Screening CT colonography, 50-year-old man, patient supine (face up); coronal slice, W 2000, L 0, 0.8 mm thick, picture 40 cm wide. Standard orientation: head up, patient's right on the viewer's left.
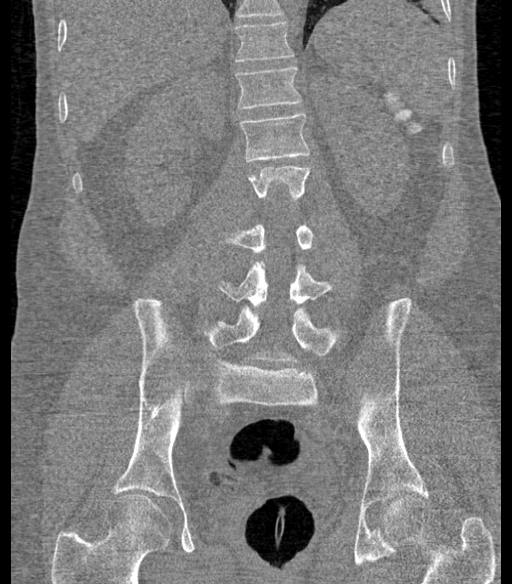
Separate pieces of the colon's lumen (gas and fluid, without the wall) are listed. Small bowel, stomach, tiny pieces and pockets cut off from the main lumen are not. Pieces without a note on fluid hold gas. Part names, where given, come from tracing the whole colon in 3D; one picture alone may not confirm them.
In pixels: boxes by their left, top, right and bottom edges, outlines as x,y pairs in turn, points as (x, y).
3 separate pieces of colon lumen.
| Part | Side | Place | Width | Content |
| --- | --- | --- | --- | --- |
| colon | near the midline | (l=231, t=420, r=298, b=464) | 2.3 cm | gas |
| rectum | near the midline | outline (281,497,293,497,300,501,311,514,313,528,306,545,296,550,279,567,281,557,270,564,269,560,263,558,249,544,246,530,248,519,257,509,268,500) (less an island that is not lumen, at outline (278,503,286,505,287,507,285,515,284,533,282,536,279,549,276,550,274,546,273,534,275,518,277,515,276,512,278,510)) | 2.2 cm | gas |
| colon | on the patient's left | outline (387,92,390,92,392,96,398,96,403,108,411,111,413,121,422,127,421,130,417,132,410,132,407,130,408,125,404,121,396,122,393,119,395,113,384,101,384,94) | 1.1 cm | fluid-filled, almost no gas, contrast-tagged, about 340 HU |